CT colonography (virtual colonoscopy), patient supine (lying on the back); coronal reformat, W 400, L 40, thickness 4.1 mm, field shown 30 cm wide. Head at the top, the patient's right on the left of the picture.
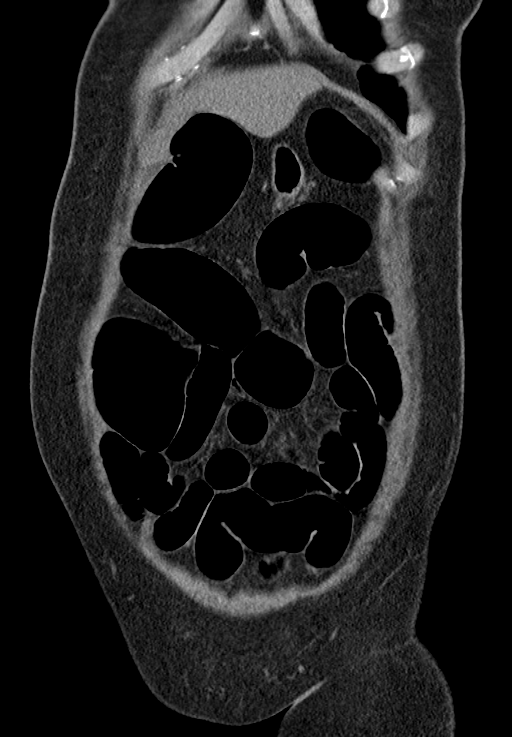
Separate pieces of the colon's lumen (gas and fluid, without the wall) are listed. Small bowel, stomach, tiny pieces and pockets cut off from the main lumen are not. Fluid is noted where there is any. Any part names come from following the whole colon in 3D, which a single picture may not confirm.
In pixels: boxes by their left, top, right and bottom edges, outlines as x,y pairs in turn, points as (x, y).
7 separate pieces of colon lumen.
1. Cecum, on the patient's right: (l=95, t=321, r=182, b=449); 5.0 cm wide.
2. Transverse colon, on the patient's right: outline (142,250,188,251,228,274,243,289,255,315,256,327,242,347,232,351,224,344,200,339,135,290,124,273,124,263,131,252); 4.0 cm wide.
3. Transverse colon running into the hepatic flexure, on the patient's right: outline (201,115,228,121,245,136,250,147,250,166,243,185,229,208,203,230,168,241,140,238,137,221,147,192,168,165,182,170,176,158,182,160,193,151,189,146,174,150,175,136,190,120); 3.8 cm wide.
4. Sigmoid colon, across the midline: outline (243,490,269,508,316,495,332,502,350,517,345,544,334,559,318,564,308,556,320,531,317,527,311,528,299,549,262,550,249,545,226,519,218,519,216,524,237,543,240,561,227,575,212,574,202,567,198,557,200,528,217,495); 2.6 cm wide.
5. Transverse colon, near the midline: (l=236, t=333, r=311, b=406); 3.5 cm wide.
6. Transverse colon, near the midline: (l=258, t=205, r=366, b=284); 3.3 cm wide.
7. Left colic (splenic) flexure running into the transverse colon, on the patient's left: (l=309, t=111, r=375, b=176); 3.0 cm wide.